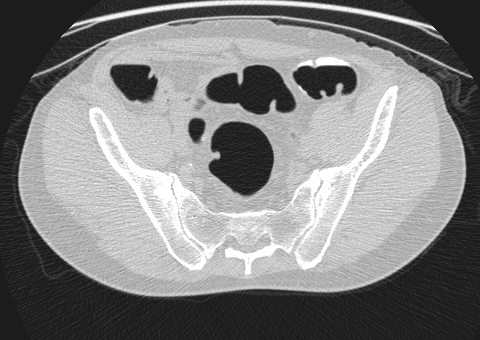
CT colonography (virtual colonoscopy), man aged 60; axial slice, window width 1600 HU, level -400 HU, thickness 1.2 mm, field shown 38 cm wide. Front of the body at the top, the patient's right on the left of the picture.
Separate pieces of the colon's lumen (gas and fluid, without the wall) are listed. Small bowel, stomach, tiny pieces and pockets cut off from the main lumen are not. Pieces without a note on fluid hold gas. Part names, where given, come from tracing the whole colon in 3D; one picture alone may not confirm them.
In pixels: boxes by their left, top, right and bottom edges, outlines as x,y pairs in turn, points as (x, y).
The fluid lies against the front wall of the bowel, so the patient is prone (face down).
The slice lies about 8 cm below the top of the iliac crests. 5 separate pieces of colon lumen.
| Part | Side | Place | Width | Content |
| --- | --- | --- | --- | --- |
| cecum | on the patient's right | (l=107, t=53, r=156, b=100) | 2.8 cm | 25% of it is fluid, not tagged, about 60 HU, up to 13 mm deep, fluid at (l=107, t=53, r=147, b=69) |
| sigmoid colon | on the patient's right | (l=189, t=119, r=204, b=140) | 1.2 cm | gas |
| sigmoid colon | near the midline | outline (256,65,269,67,280,76,294,102,290,110,277,109,275,98,269,102,266,112,256,113,246,109,238,101,221,102,208,96,207,87,213,79,234,73,240,86,244,79,244,70) | 2.9 cm | gas |
| rectosigmoid region | near the midline | (l=209, t=122, r=272, b=194) | 4.0 cm | gas |
| sigmoid colon | on the patient's left | (l=294, t=58, r=355, b=98) | 2.5 cm | about 20% fluid, tagged (480 HU), up to 9 mm deep, fluid at (l=300, t=58, r=348, b=68) |